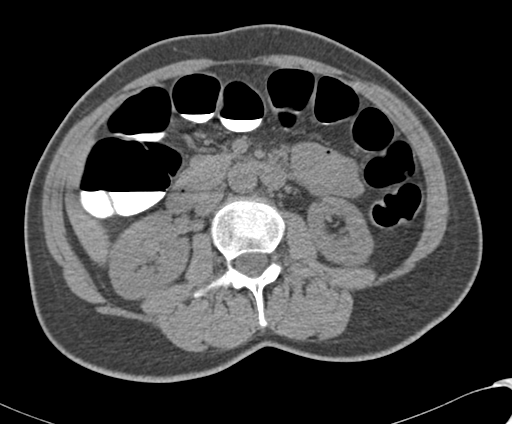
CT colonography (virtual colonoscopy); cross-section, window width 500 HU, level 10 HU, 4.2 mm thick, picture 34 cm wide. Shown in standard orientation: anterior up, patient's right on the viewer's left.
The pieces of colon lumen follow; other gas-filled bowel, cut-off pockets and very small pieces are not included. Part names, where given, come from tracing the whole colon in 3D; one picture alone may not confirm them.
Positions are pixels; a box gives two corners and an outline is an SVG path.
Position: supine (lying on the back), as the fluid layers on the back side.
The slice lies about 4 cm above the top of the iliac crests. Colon lumen: 11 pieces.
1. Ascending colon near the hepatic flexure, on the patient's right: x1=82 y1=139 x2=179 y2=216; 4.1 cm wide; fluid fills about 30%, tagged (770 HU), up to 20 mm deep, fluid at x1=82 y1=187 x2=164 y2=216.
2. Transverse colon near the hepatic flexure, on the patient's right: x1=121 y1=88 x2=169 y2=133; 2.2 cm wide; gas, with bright residue at its wall.
3. Transverse colon, on the patient's right: x1=174 y1=75 x2=219 y2=113; 2.5 cm wide; filled with gas.
4. Loop of colon, on the patient's right: x1=183 y1=114 x2=212 y2=121; 0.5 cm wide; fluid-filled, almost no gas, tagged bright, near 1140 HU.
5. Transverse colon, near the midline: x1=221 y1=118 x2=260 y2=130; 0.8 cm wide; filled with fluid, contrast-tagged, about 1080 HU.
6. Transverse colon, near the midline: x1=223 y1=84 x2=262 y2=118; 2.0 cm wide; gas-filled, no fluid.
7. Transverse colon, on the patient's left: x1=268 y1=70 x2=312 y2=105; 2.2 cm wide; gas-filled, no fluid.
8. Transverse colon, on the patient's left: x1=316 y1=78 x2=356 y2=121; 2.2 cm wide; filled with gas.
9. Transverse colon, on the patient's left: x1=354 y1=109 x2=392 y2=149; 2.3 cm wide; filled with gas.
10. Descending colon, on the patient's left: outline M397 143H403L408 147L412 169L411 170L408 166L405 167L400 173L399 180L381 185L372 184L366 177L368 165L377 159L383 163L390 154V148Z; 1.5 cm wide; filled with gas.
11. Sigmoid-descending junction, on the patient's left: outline M406 185L414 186L419 194L418 202L411 215L409 217L399 215L396 221L388 224L378 222L374 216L375 208L377 206L384 210H388L390 206L385 199L386 196L388 195L396 198L399 195L400 190Z; 1.4 cm wide; no fluid.